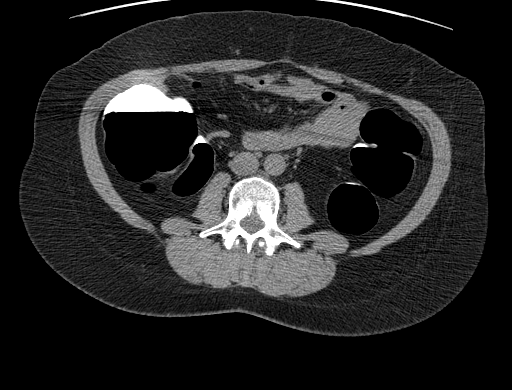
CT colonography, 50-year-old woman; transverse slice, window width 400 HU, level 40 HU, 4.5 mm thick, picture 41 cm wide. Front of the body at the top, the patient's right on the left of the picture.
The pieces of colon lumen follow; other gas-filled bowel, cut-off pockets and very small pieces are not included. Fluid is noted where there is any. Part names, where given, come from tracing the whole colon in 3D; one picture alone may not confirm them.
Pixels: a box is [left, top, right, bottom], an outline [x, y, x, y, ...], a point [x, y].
Position: prone, as the fluid layers on the anterior side.
Level: about 4 cm above the iliac crests. The open lumen of the colon shows in 3 places.
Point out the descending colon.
On the patient's left, [329, 185, 377, 232], 3.6 cm wide.
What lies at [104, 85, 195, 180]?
Cecum near the ascending colon, 4.6 cm wide, about 25% fluid, tagged bright, near 880 HU, up to 25 mm deep, fluid at [105, 85, 191, 116].
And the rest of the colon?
Transverse colon, on the patient's left, outline [379, 110, 391, 113, 411, 128, 420, 143, 416, 152, 406, 149, 397, 151, 410, 159, 412, 165, 406, 181, 390, 193, 380, 193, 365, 183, 356, 173, 351, 158, 354, 149, 375, 150, 382, 145, 366, 140, 361, 132, 368, 114], 3.4 cm wide, gas, with bright residue at its wall.
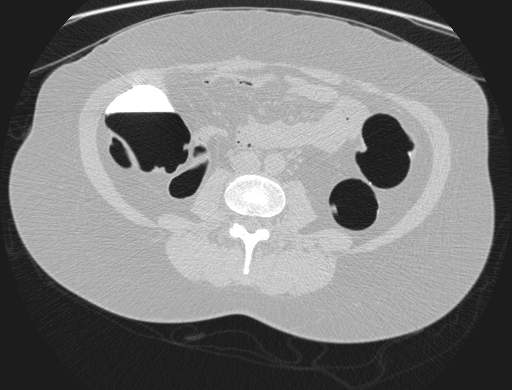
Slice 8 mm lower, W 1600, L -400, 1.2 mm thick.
4 separate pieces of colon lumen.
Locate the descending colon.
On the patient's left, [330, 179, 377, 229], 3.1 cm wide.
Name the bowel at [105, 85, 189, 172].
Cecum, 4.6 cm wide, about 30% fluid, contrast-tagged, about 1080 HU, up to 25 mm deep, fluid at [106, 85, 174, 116].
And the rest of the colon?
Cecum-ascending junction, on the patient's right, outline [113, 138, 115, 138, 124, 149, 124, 153, 130, 164, 128, 166, 121, 165, 116, 161, 112, 155, 110, 151, 110, 146, 114, 144], 1.1 cm wide.
Transverse colon, on the patient's left, [356, 114, 412, 187], 3.6 cm wide.
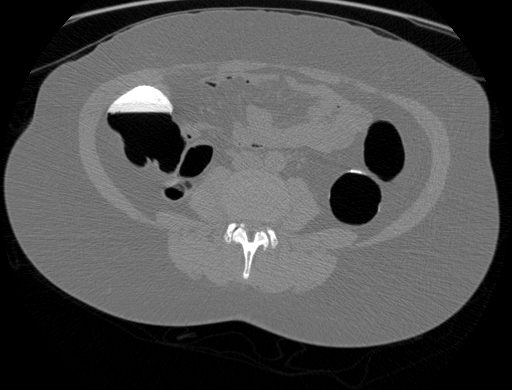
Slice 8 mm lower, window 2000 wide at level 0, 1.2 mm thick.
3 separate pieces of colon lumen.
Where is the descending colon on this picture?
On the patient's left, [330, 173, 380, 223], 3.8 cm wide, gas, with bright residue at its wall.
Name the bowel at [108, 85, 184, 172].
Cecum, 4.5 cm wide, 30% of it is fluid, tagged (1080 HU), up to 24 mm deep, fluid at [108, 85, 170, 114].
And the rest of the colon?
Transverse colon, on the patient's left, [364, 121, 403, 180], 3.1 cm wide.